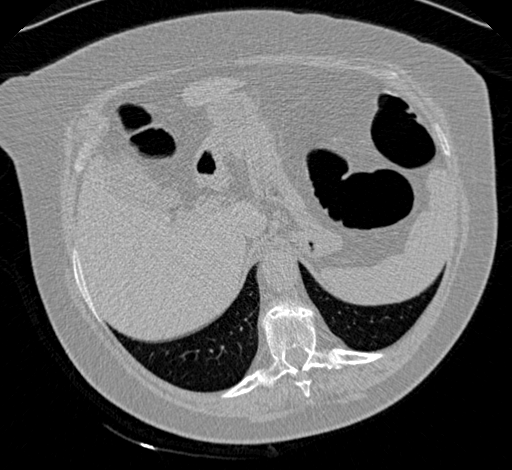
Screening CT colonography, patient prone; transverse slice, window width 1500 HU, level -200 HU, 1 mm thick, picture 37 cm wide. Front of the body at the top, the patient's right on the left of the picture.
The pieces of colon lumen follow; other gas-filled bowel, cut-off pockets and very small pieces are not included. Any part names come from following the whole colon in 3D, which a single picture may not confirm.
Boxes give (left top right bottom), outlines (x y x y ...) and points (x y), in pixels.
The slice lies about 18 cm above the top of the iliac crests. 4 separate pieces of colon lumen.
1. Colonic loop, on the patient's right: (119 105 150 128); 1.6 cm wide; no fluid.
2. Colonic loop, on the patient's right: (131 129 174 155); 1.8 cm wide; gas-filled, no fluid.
3. Colonic loop, on the patient's left: outline (318 150 345 161 347 169 340 176 341 181 356 173 378 170 401 175 412 192 408 213 393 223 370 228 349 227 340 218 331 217 329 209 323 207 315 194 310 177 308 155); 4.0 cm wide; filled with gas.
4. Colonic loop, on the patient's left: (371 95 434 167); 3.3 cm wide; filled with gas.
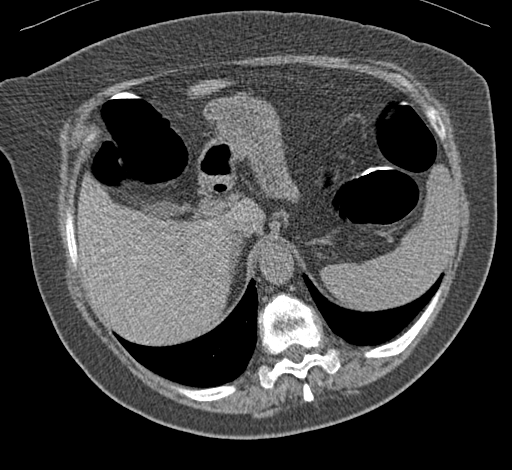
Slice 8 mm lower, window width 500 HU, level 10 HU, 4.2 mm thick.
4 separate pieces of colon lumen.
1. Colonic loop, on the patient's right: outline (107 142 110 143 114 153 113 155 115 157 115 161 119 172 114 180 110 182 100 177 97 174 95 167 96 158 103 146); 1.6 cm wide; no fluid.
2. Colonic loop, on the patient's right: outline (119 94 133 95 146 103 159 115 157 120 165 120 166 127 181 141 185 159 177 173 163 179 150 179 129 164 103 113 111 97); 3.8 cm wide; under 5% fluid, tagged (670 HU), up to 5 mm deep, fluid at (111 94 137 100).
3. Colonic loop, on the patient's left: (341 171 416 222); 3.7 cm wide; gas, with bright residue at its wall.
4. Colonic loop, on the patient's left: (381 108 434 170); 3.3 cm wide; gas only.
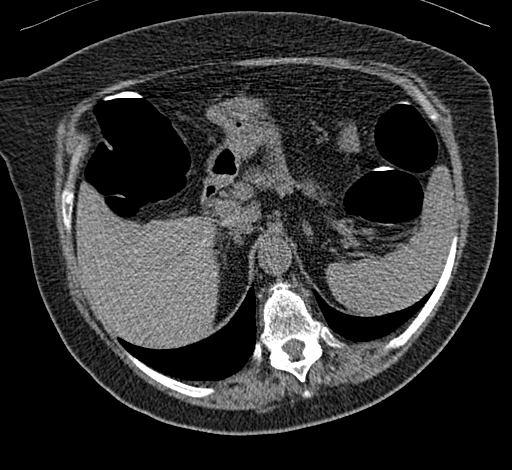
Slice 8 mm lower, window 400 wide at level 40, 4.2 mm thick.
Colon lumen: 3 pieces.
1. Colonic loop, on the patient's right: outline (126 93 139 95 169 122 189 159 187 169 171 177 183 180 177 190 165 197 136 200 131 212 116 209 107 199 127 200 128 195 106 193 87 175 100 144 109 152 115 150 96 108 106 97); 4.8 cm wide; a little fluid, contrast-tagged, about 610 HU, up to 7 mm deep, fluid at (104 93 141 102).
2. Colonic loop, on the patient's left: (346 171 421 221); 3.6 cm wide; gas, with bright residue at its wall.
3. Colonic loop, on the patient's left: (376 106 436 170); 3.7 cm wide; gas-filled, no fluid.